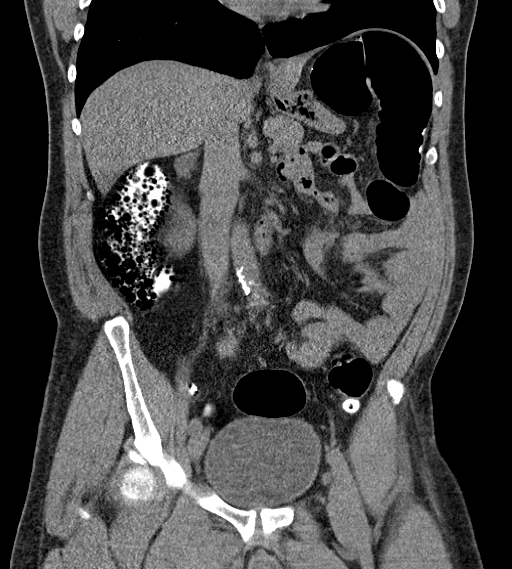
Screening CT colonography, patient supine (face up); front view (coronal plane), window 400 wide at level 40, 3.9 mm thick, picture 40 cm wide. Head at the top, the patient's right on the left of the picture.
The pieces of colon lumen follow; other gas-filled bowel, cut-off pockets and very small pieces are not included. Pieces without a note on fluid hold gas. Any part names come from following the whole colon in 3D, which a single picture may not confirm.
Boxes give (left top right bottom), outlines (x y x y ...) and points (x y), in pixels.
Colon lumen: 7 pieces.
1. Colon, on the patient's right: outline (144 163 158 167 169 183 168 209 160 212 152 232 142 243 151 247 150 275 155 278 163 268 171 269 172 273 165 290 144 299 149 303 136 304 116 285 118 274 103 262 101 250 105 243 117 239 108 235 101 218 106 208 119 205 115 202 117 191 127 184 130 171); 3.5 cm wide; both gas and fluid.
2. Colon, near the midline: (235 371 304 416); 3.3 cm wide.
3. Colon, on the patient's left: (312 43 370 114); 3.9 cm wide.
4. Colon, on the patient's left: (330 359 370 394); 2.3 cm wide.
5. Colon, on the patient's left: (342 398 359 410); 1.1 cm wide; filled with fluid, tagged (560 HU).
6. Colon, on the patient's left: (363 33 430 184); 4.2 cm wide; gas-filled; some tagged residue lies along the wall.
7. Colon, on the patient's left: (369 181 407 218); 2.4 cm wide.